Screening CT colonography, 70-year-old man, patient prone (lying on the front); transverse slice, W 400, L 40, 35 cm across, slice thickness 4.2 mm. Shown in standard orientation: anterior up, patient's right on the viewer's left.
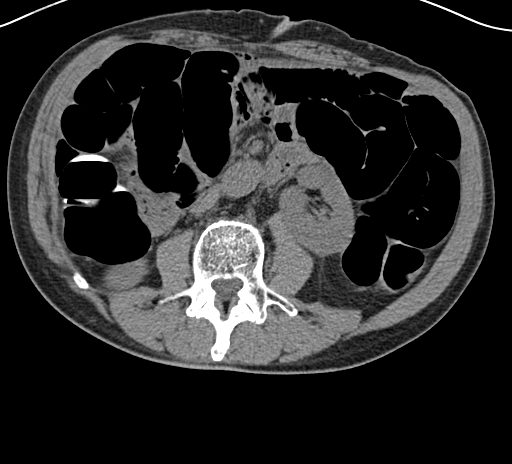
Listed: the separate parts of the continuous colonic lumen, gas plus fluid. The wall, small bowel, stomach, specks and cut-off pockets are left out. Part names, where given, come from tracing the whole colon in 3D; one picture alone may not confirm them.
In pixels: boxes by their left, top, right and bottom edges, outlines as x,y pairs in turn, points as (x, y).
Level: about 5 cm above the iliac crests. 4 separate pieces of colon lumen.
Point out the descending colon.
On the patient's left, outline (397,246,416,251,421,257,420,264,413,269,399,272,389,278,386,278,386,265,393,250), 1.6 cm wide, filled with gas.
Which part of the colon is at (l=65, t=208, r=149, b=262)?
Ascending colon near the right colic (hepatic) flexure, 3.4 cm wide, filled with gas.
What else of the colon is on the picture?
Right colic (hepatic) flexure, on the patient's right, (l=60, t=156, r=114, b=197), 2.8 cm wide, fluid fills about 10%, contrast-tagged, about 900 HU, up to 5 mm deep, fluid at (l=75, t=156, r=106, b=162).
Ascending colon, on the patient's right, outline (116,189,121,189,123,193,127,194,130,197,133,204,133,207,131,209,119,208,108,200,118,193), 1.1 cm wide, no fluid.